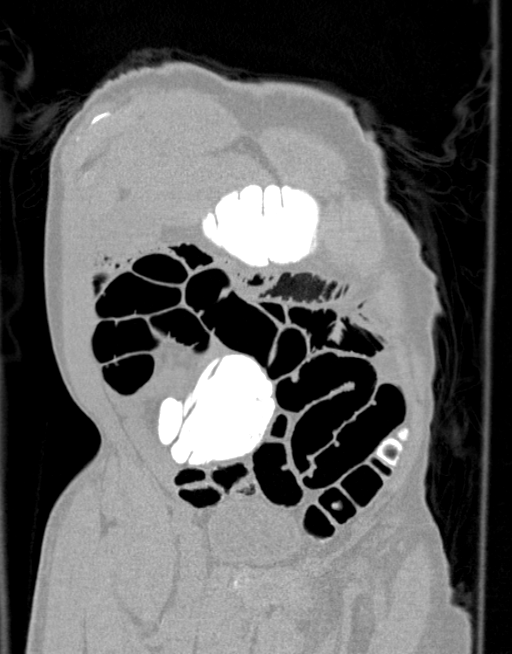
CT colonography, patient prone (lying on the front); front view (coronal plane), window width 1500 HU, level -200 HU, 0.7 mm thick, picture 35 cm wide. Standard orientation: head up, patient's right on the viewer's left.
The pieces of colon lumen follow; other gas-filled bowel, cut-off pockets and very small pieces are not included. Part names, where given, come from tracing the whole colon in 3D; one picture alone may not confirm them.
Positions are pixels; a box gives two corners and an outline is an SVG path.
The open lumen of the colon shows in 6 places.
Cecum, near the midline, at x1=159 y1=354 x2=272 y2=465: 5.5 cm wide, fluid-filled, almost no gas, tagged (800 HU). Transverse colon, on the patient's left, at x1=202 y1=185 x2=319 y2=266: 5.2 cm wide, filled with fluid, tagged (730 HU). Sigmoid colon, on the patient's left, at outline M311 505H314L331 523L330 524L332 525L333 531L330 535H316L306 528L304 521L306 517V512Z: 1.4 cm wide, gas-filled, no fluid. Sigmoid colon, on the patient's left, at outline M331 488L337 489L351 503L355 510L353 515L349 516L345 521L341 523L338 522L337 519L330 513V511L326 509L319 501V497L325 491Z: 1.5 cm wide, a trace of fluid. Sigmoid colon, on the patient's left, at outline M361 466H367L373 470L382 483L363 506L355 501L341 485L345 477Z: 2.1 cm wide, gas only. Sigmoid colon, on the patient's left, at outline M388 439H393L400 442L402 447V454L394 465L391 463L390 465L385 466L391 469V472L386 474L374 465L372 461L375 458L377 450L382 445V443Z: 1.6 cm wide, both gas and fluid.